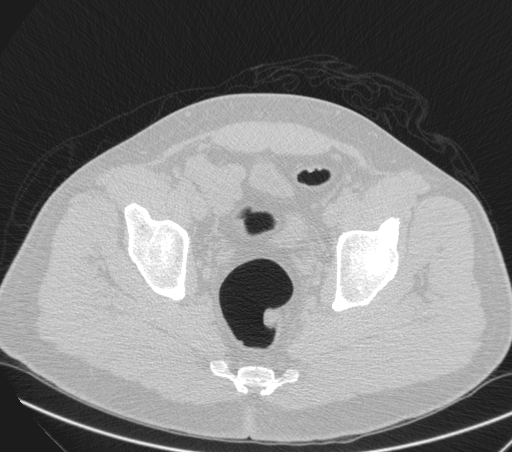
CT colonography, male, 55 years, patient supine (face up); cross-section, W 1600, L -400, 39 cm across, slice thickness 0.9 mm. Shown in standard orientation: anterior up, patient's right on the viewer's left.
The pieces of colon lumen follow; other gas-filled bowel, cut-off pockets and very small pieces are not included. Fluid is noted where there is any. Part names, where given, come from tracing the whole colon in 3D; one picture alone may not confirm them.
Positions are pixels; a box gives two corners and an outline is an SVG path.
Level: about 13 cm below the top of the iliac crests. Colon lumen: 3 pieces.
1. Rectum, near the midline: outline M262 259L278 265L292 288L283 303L268 306L262 312L263 325L268 331H274L270 343L247 345L237 338L225 317L220 289L236 268Z; 3.8 cm wide.
2. Rectosigmoid region, near the midline: x1=246 y1=213 x2=272 y2=232; 1.4 cm wide.
3. Sigmoid colon, on the patient's left: x1=298 y1=170 x2=328 y2=184; 0.9 cm wide.